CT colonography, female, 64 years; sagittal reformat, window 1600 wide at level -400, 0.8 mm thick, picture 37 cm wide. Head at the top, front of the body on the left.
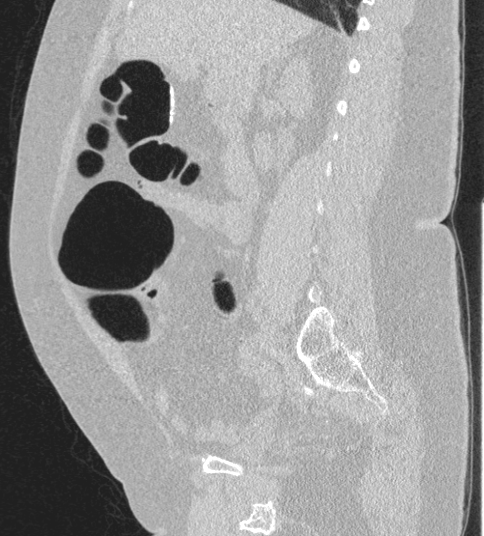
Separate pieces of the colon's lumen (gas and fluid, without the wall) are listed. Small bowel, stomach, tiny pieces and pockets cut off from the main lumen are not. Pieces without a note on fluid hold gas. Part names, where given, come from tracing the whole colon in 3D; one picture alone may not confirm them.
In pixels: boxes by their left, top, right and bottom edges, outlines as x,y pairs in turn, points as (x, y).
Patient supine (face up): fluid settles along the posterior wall.
The plane lies 4 cm right of the midline. The open lumen of the colon shows in 8 places.
Colon at (l=59, t=181, r=172, b=288): 7.5 cm wide. Colon at (l=78, t=151, r=102, b=175): 1.7 cm wide. Colon at (l=88, t=124, r=107, b=148): 1.4 cm wide. Colon at (l=90, t=294, r=147, b=340): 3.0 cm wide. Colon at outline (132,61,150,62,159,68,161,80,173,88,174,106,170,127,130,145,119,131,117,121,128,118,120,113,119,107,132,89,120,78,121,91,115,101,100,89,118,68): 3.6 cm wide, 5% of it is fluid, tagged bright, near 390 HU, up to 6 mm deep, fluid at (l=167, t=87, r=174, b=123). Colon at (l=130, t=141, r=185, b=180): 2.7 cm wide. Colon at (l=181, t=164, r=198, b=184): 0.9 cm wide. Colon at (l=215, t=283, r=234, b=310): 1.2 cm wide.